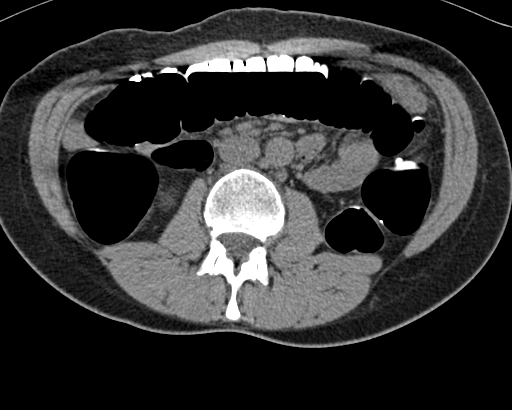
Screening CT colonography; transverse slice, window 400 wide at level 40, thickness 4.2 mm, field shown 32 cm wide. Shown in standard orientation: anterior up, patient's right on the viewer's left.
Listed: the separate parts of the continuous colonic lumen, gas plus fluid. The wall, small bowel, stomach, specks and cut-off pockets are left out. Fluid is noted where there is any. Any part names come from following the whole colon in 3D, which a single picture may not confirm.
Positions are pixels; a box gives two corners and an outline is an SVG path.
The fluid lies against the front wall of the bowel, so the patient is prone.
Level: about 6 cm above the top of the iliac crests. Colon lumen: 6 pieces.
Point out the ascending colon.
On the patient's right, outline M83 153H96L99 155L105 154L106 157L93 170H90L86 174L82 175L75 171H70V166L74 159Z, 1.2 cm wide; on the patient's right, x1=75 y1=157 x2=155 y2=241, 3.6 cm wide.
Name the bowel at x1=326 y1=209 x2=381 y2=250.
Descending colon, 2.3 cm wide.
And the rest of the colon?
Transverse colon, across the midline, outline M281 55L293 59L306 57L325 66V81L334 70L338 75L344 72L358 78L359 87L369 82L390 106L367 130L377 105L358 127L326 123L319 115L297 117L274 109L257 114L246 108L242 114L234 113L229 118L214 114L209 124L192 130L184 127L180 115L178 132L164 141L145 138L119 143L105 138L96 108L134 76H141L143 82L146 74L156 80L166 68L183 73L199 63Z, 3.7 cm wide, 15% of it is fluid, tagged (750 HU), up to 15 mm deep, fluid at x1=160 y1=55 x2=327 y2=78 and x1=130 y1=75 x2=141 y2=83.
Transverse colon, on the patient's left, x1=363 y1=162 x2=428 y2=233, 3.5 cm wide, 5% of it is fluid, tagged bright, near 360 HU, up to 8 mm deep, fluid at x1=393 y1=162 x2=421 y2=174.
Transverse colon, on the patient's left, x1=373 y1=109 x2=411 y2=153, 2.0 cm wide.
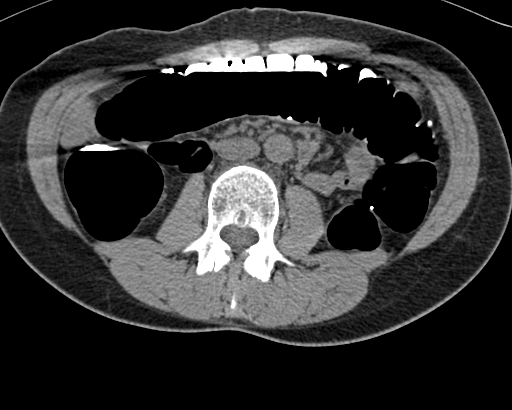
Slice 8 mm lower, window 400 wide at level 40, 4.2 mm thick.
The open lumen of the colon shows in 5 places.
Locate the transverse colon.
On the patient's right, outline M107 103L109 104L114 118V122L118 133L117 137H113L104 133L98 124L99 112L101 108Z, 1.1 cm wide; across the midline, outline M275 54L292 58L309 55L326 65V79L330 66L337 71L356 70V86L361 83L360 72L371 71L385 82V88L391 87V99L398 94L408 98L417 111L413 126L424 129L427 139L390 160L372 151L369 136L357 135L353 124L347 130L343 123L335 131L324 126L320 113L314 121L280 112L247 111L158 138L135 139L124 135L113 103L137 82L161 75L165 69H172L177 76L193 64H210L219 59L231 64L235 60Z, 3.9 cm wide, 15% of it is fluid, tagged bright, near 790 HU, up to 16 mm deep, fluid at x1=178 y1=54 x2=326 y2=78, x1=162 y1=69 x2=174 y2=74 and x1=359 y1=69 x2=377 y2=81; on the patient's left, outline M426 163L433 168V185L431 187L419 180L415 181L421 190L428 192L425 208L414 225L396 229L366 200V189L374 185L380 201L390 186L388 176L381 178L377 174L381 168Z, 2.5 cm wide.
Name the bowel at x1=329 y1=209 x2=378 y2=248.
Descending colon, 2.3 cm wide.
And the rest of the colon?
Ascending colon, on the patient's right, x1=66 y1=145 x2=161 y2=238, 4.6 cm wide, under 5% fluid, contrast-tagged, about 1320 HU, up to 5 mm deep, fluid at x1=81 y1=145 x2=116 y2=152.
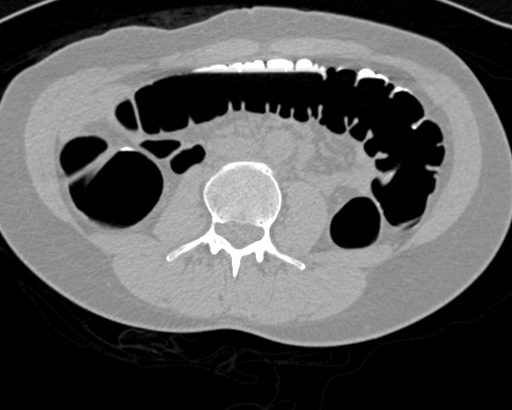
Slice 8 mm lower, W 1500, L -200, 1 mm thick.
Colon lumen: 5 pieces.
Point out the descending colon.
On the patient's left, x1=331 y1=197 x2=379 y2=247, 2.8 cm wide.
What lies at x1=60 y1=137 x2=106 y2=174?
Ascending colon, 1.8 cm wide.
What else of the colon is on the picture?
Ascending colon, on the patient's right, outline M122 147H130L151 161L162 180L159 196L150 210L125 226L92 218L76 205L70 192V186L81 178L87 185Z, 4.0 cm wide, under 5% fluid, tagged bright, near 450 HU, up to 3 mm deep, fluid at x1=119 y1=147 x2=133 y2=151.
Transverse colon, on the patient's right, x1=116 y1=101 x2=136 y2=128, 1.0 cm wide.
Transverse colon, across the midline, outline M272 59L309 60L323 68V81L329 68L351 70L354 87L359 72L368 69L393 86L389 99L406 92L419 103L422 116L409 126L435 124L441 134L435 145L442 146L443 155L438 165H424L434 172V186L418 216L397 224L387 219L372 182L385 186L399 167H377L376 160L389 154L367 153L364 145L374 136L370 128L361 140L350 133L357 116L349 124L343 116L342 132L322 124L321 103L316 117L308 106L301 121L292 106L284 117L280 103L273 112L266 101L260 112L246 109L243 100L234 109L228 100L225 112L208 120L195 122L189 115L183 127L144 130L135 98L140 89L201 67Z, 3.1 cm wide, fluid fills about 10%, contrast-tagged, about 580 HU, up to 11 mm deep, fluid at x1=192 y1=59 x2=323 y2=75 and x1=358 y1=69 x2=388 y2=83.